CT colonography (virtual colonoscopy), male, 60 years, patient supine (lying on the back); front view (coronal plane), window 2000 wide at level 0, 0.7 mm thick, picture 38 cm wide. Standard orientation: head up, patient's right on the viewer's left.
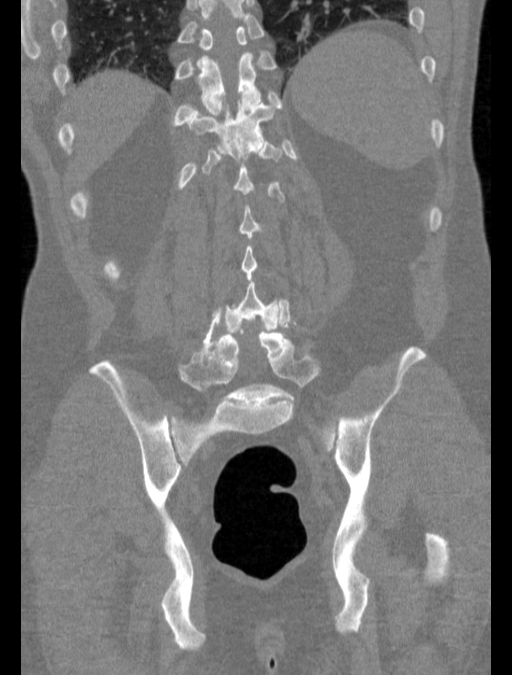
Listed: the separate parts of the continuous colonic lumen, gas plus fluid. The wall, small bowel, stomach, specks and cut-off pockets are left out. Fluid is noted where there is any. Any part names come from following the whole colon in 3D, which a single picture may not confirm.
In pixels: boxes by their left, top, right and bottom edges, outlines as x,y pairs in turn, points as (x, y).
The open lumen of the colon shows in one place.
1. Rectum near the sigmoid colon, near the midline: (l=213, t=447, r=305, b=578); 5.9 cm wide.